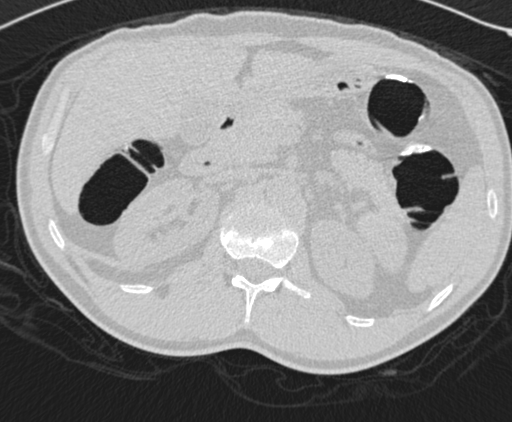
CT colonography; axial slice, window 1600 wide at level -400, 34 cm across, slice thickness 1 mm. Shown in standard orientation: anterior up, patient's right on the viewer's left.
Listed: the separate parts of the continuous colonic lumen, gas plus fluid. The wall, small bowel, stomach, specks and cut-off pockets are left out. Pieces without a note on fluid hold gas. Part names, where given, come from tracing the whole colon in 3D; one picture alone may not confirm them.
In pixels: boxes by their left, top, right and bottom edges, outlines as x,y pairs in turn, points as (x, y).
The fluid lies against the anterior wall of the bowel, so the patient is prone.
Level: about 9 cm above the iliac crests. The open lumen of the colon shows in 4 places.
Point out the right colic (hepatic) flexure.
On the patient's right, outline (115,155,122,156,141,172,146,178,145,184,113,221,103,224,90,222,80,211,81,193,101,166), 3.0 cm wide; on the patient's right, outline (138,140,146,141,158,148,162,156,162,165,157,166,154,163,151,163,150,166,153,169,153,171,150,172,145,166,131,156,130,150,137,154,140,153,140,151,133,145,133,143), 1.3 cm wide.
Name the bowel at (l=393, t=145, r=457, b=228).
Descending colon, 2.9 cm wide, fluid fills about 5%, contrast-tagged, about 440 HU, up to 9 mm deep, fluid at (l=401, t=145, r=430, b=158).
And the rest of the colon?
Transverse colon near the left colic (splenic) flexure, on the patient's left, (l=368, t=75, r=424, b=135), 3.4 cm wide, 5% of it is fluid, tagged (1090 HU), up to 6 mm deep, fluid at (l=385, t=75, r=410, b=83).